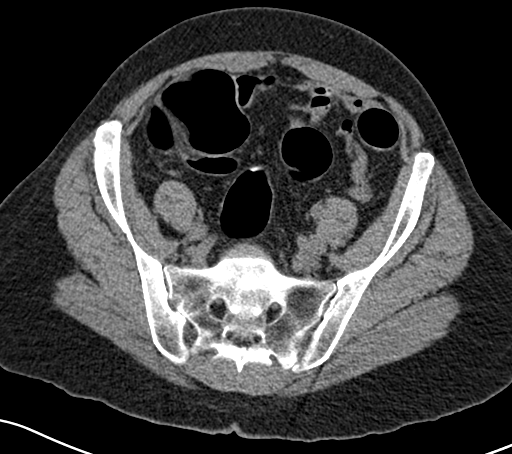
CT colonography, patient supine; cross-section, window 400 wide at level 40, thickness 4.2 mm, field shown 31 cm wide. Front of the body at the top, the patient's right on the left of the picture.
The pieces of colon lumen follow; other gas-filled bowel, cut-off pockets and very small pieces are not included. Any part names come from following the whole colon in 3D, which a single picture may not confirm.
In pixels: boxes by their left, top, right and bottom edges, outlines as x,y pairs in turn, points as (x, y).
Height: about 6 cm below the iliac crests. The open lumen of the colon shows in 5 places.
Cecum near the ascending colon, on the patient's right, at (l=152, t=111, r=167, b=144): 0.9 cm wide, filled with gas. Cecum, on the patient's right, at outline (209,71,221,73,229,79,235,108,248,126,245,137,224,151,195,146,189,125,168,96,167,90,174,86,203,84,205,80,201,75): 3.1 cm wide, gas-filled, no fluid. Sigmoid colon near the rectum, near the midline, at (l=223, t=173, r=269, b=234): 2.6 cm wide, filled with gas. Sigmoid colon, on the patient's left, at (l=283, t=129, r=330, b=174): 2.3 cm wide, gas only. Sigmoid colon, on the patient's left, at (l=360, t=110, r=396, b=145): 2.0 cm wide, gas only.
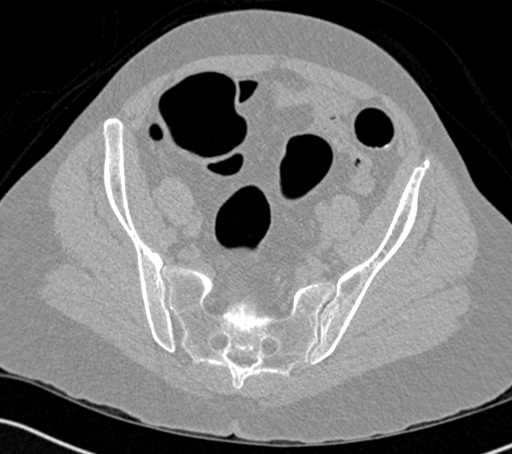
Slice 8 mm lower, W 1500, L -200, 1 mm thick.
Colon lumen: 5 pieces.
Cecum, on the patient's right, at (l=150, t=125, r=161, b=139): 0.7 cm wide, filled with gas. Cecum, on the patient's right, at (l=159, t=72, r=245, b=156): 4.1 cm wide, no fluid. Sigmoid colon near the rectum, near the midline, at (l=216, t=186, r=269, b=247): 3.1 cm wide, gas only. Sigmoid colon, on the patient's left, at (l=280, t=135, r=331, b=197): 2.7 cm wide, gas only. Sigmoid colon, on the patient's left, at (l=355, t=108, r=392, b=146): 2.1 cm wide, no fluid.
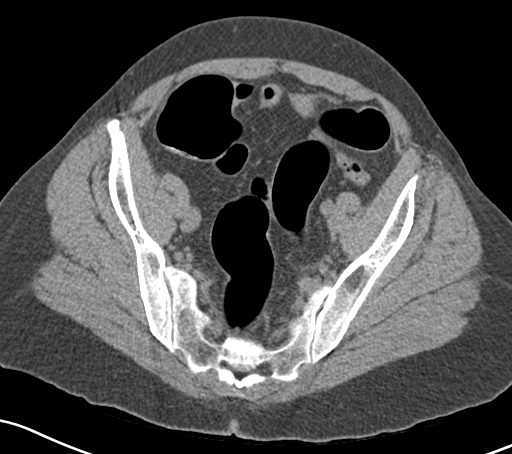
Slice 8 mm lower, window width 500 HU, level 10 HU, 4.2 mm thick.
The open lumen of the colon shows in 4 places.
Cecum, on the patient's right, at (l=158, t=76, r=237, b=157): 3.9 cm wide, gas only. Rectosigmoid region, near the midline, at (l=213, t=198, r=271, b=322): 3.1 cm wide, no fluid. Sigmoid colon, on the patient's left, at (l=273, t=143, r=327, b=227): 2.6 cm wide, no fluid. Sigmoid colon, on the patient's left, at (l=325, t=110, r=387, b=148): 2.1 cm wide, gas only.